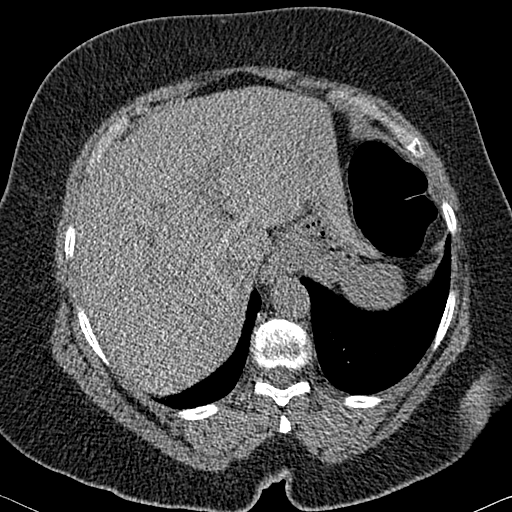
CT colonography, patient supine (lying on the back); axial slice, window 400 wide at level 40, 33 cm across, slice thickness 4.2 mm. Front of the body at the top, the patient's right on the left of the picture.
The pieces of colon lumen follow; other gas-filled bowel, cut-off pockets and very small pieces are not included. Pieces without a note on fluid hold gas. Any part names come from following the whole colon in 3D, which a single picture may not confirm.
Boxes give (left top right bottom), outlines (x y x y ...) and points (x y), in pixels.
Height: about 15 cm above the top of the iliac crests. One piece of colon lumen.
Loop of colon, on the patient's left, at (350 145 435 254): 3.7 cm wide.